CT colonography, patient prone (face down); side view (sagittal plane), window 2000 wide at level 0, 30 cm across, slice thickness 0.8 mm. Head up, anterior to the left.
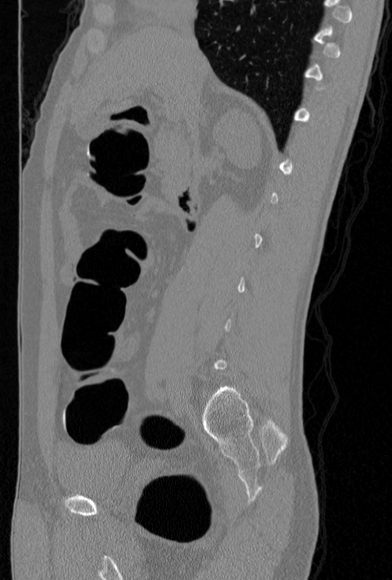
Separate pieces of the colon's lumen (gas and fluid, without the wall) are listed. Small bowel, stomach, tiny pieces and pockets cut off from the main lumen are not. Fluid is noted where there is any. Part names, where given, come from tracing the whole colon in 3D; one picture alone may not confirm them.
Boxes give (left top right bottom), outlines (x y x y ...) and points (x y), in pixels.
The plane lies 3 cm right of the midline. 5 separate pieces of colon lumen.
Sigmoid colon at outline (107 230 138 234 145 244 145 256 141 259 124 248 137 263 139 273 134 282 119 288 125 297 124 313 117 328 106 333 114 341 108 359 95 368 76 369 68 363 61 345 67 307 77 283 100 284 94 278 80 276 77 266 82 254 99 242): 3.9 cm wide. Cecum at (62 379 127 443): 3.6 cm wide, a little fluid, tagged (460 HU), up to 4 mm deep, fluid at (62 409 66 429). Transverse colon at (90 130 148 195): 3.3 cm wide, gas-filled; some tagged residue lies along the wall. Rectum at (135 476 210 541): 4.7 cm wide. Rectosigmoid region at (141 416 183 449): 2.3 cm wide.